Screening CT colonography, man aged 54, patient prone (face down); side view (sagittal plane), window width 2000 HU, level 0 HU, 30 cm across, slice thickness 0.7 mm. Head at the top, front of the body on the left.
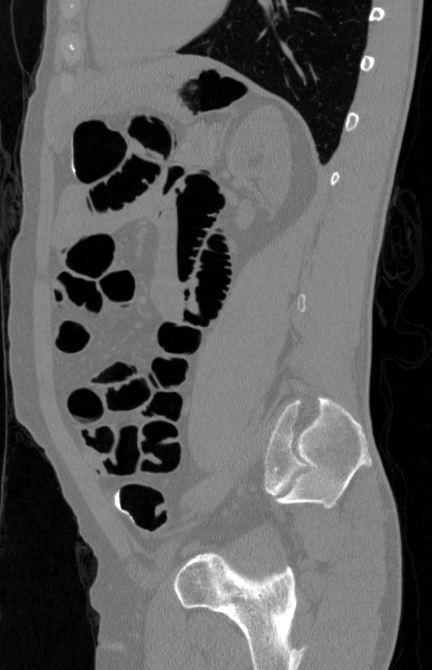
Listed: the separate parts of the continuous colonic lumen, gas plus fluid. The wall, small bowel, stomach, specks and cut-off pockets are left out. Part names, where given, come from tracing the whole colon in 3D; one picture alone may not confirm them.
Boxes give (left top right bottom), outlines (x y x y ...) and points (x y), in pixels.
The plane lies 5 cm left of the midline. 2 separate pieces of colon lumen.
| Part | Place | Width | Content |
| --- | --- | --- | --- |
| transverse colon | (74 121 126 182) | 3.3 cm | gas-filled; some tagged residue lies along the wall |
| sigmoid colon | outline (132 484 155 490 162 497 162 501 159 501 154 506 153 516 156 518 164 512 165 519 154 529 135 527 131 523 129 517 132 514 129 510 126 508 119 509 115 505 115 492 126 485) | 2.1 cm | about 10% fluid, tagged bright, near 1200 HU, up to 6 mm deep, fluid at (114 489 122 509) and (129 516 140 527) |